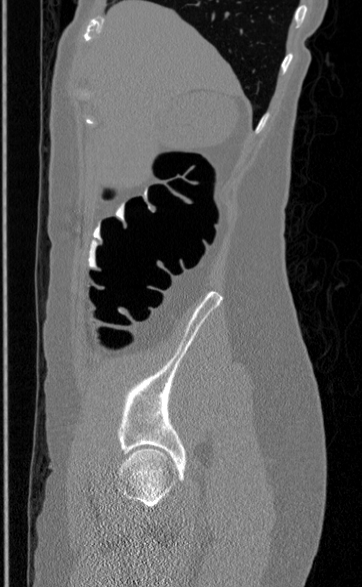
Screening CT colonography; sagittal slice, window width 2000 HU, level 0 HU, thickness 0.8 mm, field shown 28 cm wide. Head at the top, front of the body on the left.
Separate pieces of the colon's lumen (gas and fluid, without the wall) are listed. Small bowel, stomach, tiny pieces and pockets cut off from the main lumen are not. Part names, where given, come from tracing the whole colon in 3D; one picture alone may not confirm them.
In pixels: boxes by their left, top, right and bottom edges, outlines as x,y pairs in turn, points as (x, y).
Position: prone, as the fluid layers on the anterior side.
The plane lies 10 cm right of the midline. 2 separate pieces of colon lumen.
1. Ascending colon near the cecum: outline (174,152,200,155,213,169,212,241,201,239,203,253,193,266,186,267,180,257,179,274,155,261,170,284,145,287,162,296,156,306,147,306,146,318,136,320,118,305,130,323,103,321,90,297,91,287,105,289,89,273,102,270,88,261,95,229,110,217,125,229,128,223,116,211,132,198,141,197,154,213,157,207,144,196,154,184,192,204,168,182,199,184,186,177,195,164,167,178,154,173,155,160); 4.4 cm wide; fluid fills about 5%, contrast-tagged, about 810 HU, fluid at (l=144, t=188, r=148, b=197), (l=116, t=202, r=125, b=219) and (l=88, t=225, r=103, b=267).
2. Upper cecum or lowest ascending colon: (l=99, t=328, r=131, b=347); 1.4 cm wide; gas-filled, no fluid.